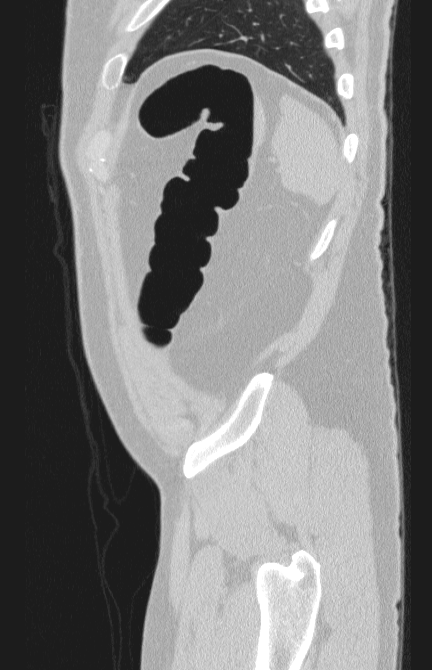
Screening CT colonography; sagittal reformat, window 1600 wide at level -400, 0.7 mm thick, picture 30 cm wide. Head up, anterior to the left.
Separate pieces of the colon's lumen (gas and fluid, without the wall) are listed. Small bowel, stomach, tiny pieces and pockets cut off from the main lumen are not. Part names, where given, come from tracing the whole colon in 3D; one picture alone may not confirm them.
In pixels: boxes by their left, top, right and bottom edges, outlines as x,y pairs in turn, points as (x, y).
Position: supine (lying on the back), as the fluid layers on the back side.
The plane lies 12 cm left of the midline. The open lumen of the colon shows in one place.
1. Descending colon running into the left colic (splenic) flexure: outline (208,65,245,77,252,99,263,106,266,129,260,143,250,145,247,176,236,188,235,203,213,207,217,226,204,237,210,253,198,268,201,285,166,329,168,342,157,344,144,331,149,326,138,305,152,270,164,189,171,179,190,180,183,168,196,159,199,134,224,123,208,121,210,109,203,107,185,127,153,136,141,124,140,109,174,77); 3.7 cm wide; under 5% fluid, untagged (50 HU), up to 11 mm deep, fluid at (l=252, t=100, r=266, b=143).